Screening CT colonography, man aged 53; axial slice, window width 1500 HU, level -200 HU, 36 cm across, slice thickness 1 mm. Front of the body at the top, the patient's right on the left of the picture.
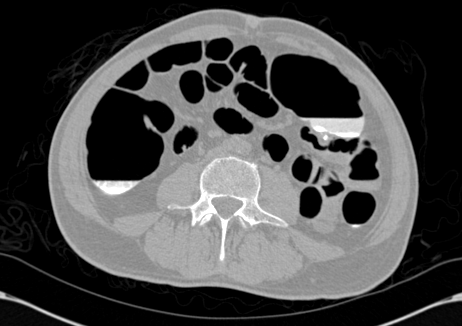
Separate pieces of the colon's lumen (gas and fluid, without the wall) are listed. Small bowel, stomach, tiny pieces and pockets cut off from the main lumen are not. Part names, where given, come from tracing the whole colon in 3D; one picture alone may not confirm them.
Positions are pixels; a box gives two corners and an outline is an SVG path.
Patient supine: fluid settles along the back wall.
Level: about 1 cm above the top of the iliac crests. 3 separate pieces of colon lumen.
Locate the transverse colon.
On the patient's left, x1=271 y1=54 x2=363 y2=140, 4.7 cm wide, 20% of it is fluid, tagged (350 HU), up to 20 mm deep, fluid at x1=301 y1=116 x2=363 y2=140.
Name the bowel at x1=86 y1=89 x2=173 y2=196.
Cecum near the ascending colon, 5.2 cm wide, about 10% fluid, tagged bright, near 510 HU, up to 14 mm deep, fluid at x1=93 y1=179 x2=139 y2=196.
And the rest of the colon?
Descending colon, on the patient's left, x1=343 y1=192 x2=374 y2=223, 2.3 cm wide, filled with gas.
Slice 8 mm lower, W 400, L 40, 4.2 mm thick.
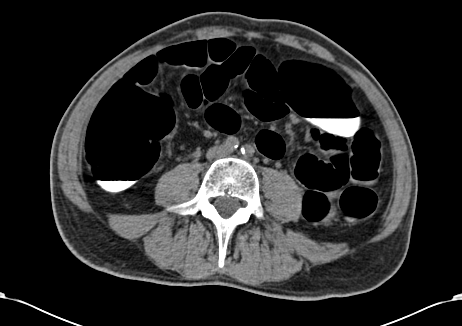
The open lumen of the colon shows in 3 places.
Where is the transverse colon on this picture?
On the patient's left, outline M292 62L321 68L341 82L359 118L352 135L341 136L319 127L288 102L281 84L280 69Z, 4.0 cm wide, fluid fills about 20%, tagged (350 HU), up to 16 mm deep, fluid at x1=305 y1=116 x2=359 y2=136.
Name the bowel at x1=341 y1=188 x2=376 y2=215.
Descending colon, 2.0 cm wide, no fluid.
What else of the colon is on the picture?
Cecum near the ascending colon, on the patient's right, outline M118 82L153 96L172 112L173 124L161 137H145L150 148L158 145L155 160L134 183L113 192L98 183L94 169L101 171L104 166L98 161L89 162L86 140L93 115L104 97L122 103L135 95L111 90Z, 4.6 cm wide, 5% of it is fluid, tagged (490 HU), up to 11 mm deep, fluid at x1=98 y1=179 x2=135 y2=192.
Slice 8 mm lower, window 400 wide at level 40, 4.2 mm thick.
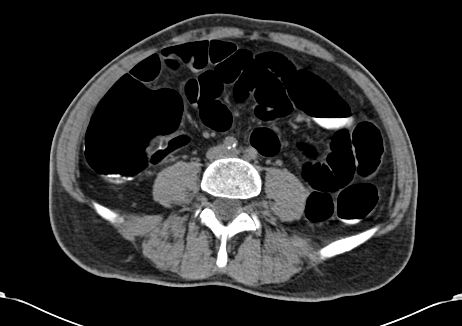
The open lumen of the colon shows in 3 places.
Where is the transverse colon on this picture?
On the patient's left, outline M299 74L316 78L344 103L348 109L347 116L349 118L345 124L335 127L323 126L314 120L312 114L297 104L290 89Z, 2.5 cm wide, 15% of it is fluid, contrast-tagged, about 320 HU, up to 9 mm deep, fluid at x1=313 y1=116 x2=349 y2=127.
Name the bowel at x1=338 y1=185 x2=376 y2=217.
Junction of the sigmoid and descending colon, 2.5 cm wide, gas-filled; some tagged residue lies along the wall.
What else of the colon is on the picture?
Cecum near the ascending colon, on the patient's right, outline M125 75L149 91L175 92L181 102L179 119L172 130L159 131L142 142L145 162L138 171L99 172L87 159L86 135L92 117L104 111L99 104Z, 4.4 cm wide, no fluid.